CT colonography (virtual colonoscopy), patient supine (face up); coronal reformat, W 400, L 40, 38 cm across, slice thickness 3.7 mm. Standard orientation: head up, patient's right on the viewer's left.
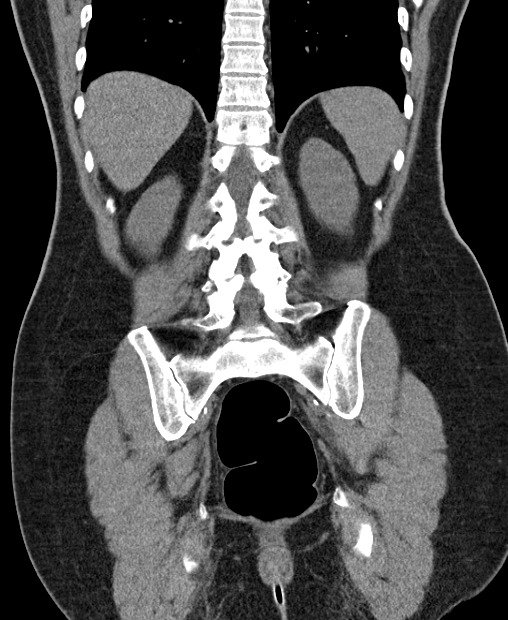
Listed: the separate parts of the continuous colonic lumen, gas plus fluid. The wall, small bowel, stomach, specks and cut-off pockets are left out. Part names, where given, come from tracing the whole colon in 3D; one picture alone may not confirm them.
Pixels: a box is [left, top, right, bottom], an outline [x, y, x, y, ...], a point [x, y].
One piece of colon lumen.
| Part | Side | Place | Width | Content |
| --- | --- | --- | --- | --- |
| rectum near the sigmoid colon | near the midline | [218, 382, 315, 516] | 4.5 cm | gas-filled, no fluid |